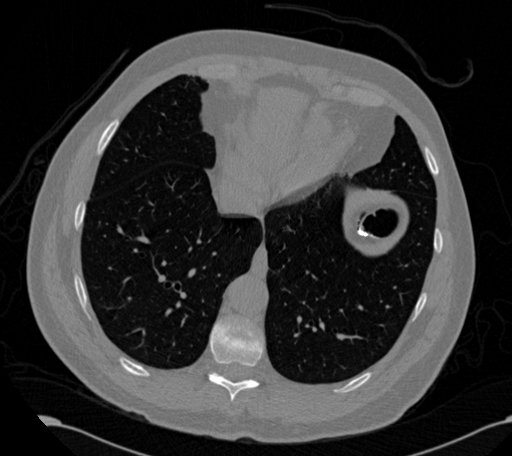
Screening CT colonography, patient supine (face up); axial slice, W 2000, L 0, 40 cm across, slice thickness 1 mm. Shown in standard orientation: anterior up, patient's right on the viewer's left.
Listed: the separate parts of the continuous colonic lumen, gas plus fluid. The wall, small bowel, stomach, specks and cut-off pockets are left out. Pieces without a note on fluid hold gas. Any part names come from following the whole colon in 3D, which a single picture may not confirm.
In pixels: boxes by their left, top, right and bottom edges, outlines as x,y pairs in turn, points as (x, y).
The slice lies about 20 cm above the iliac crests. One piece of colon lumen.
1. Loop of colon, on the patient's left: (l=363, t=209, r=397, b=236); 1.7 cm wide; gas-filled; some tagged residue lies along the wall.